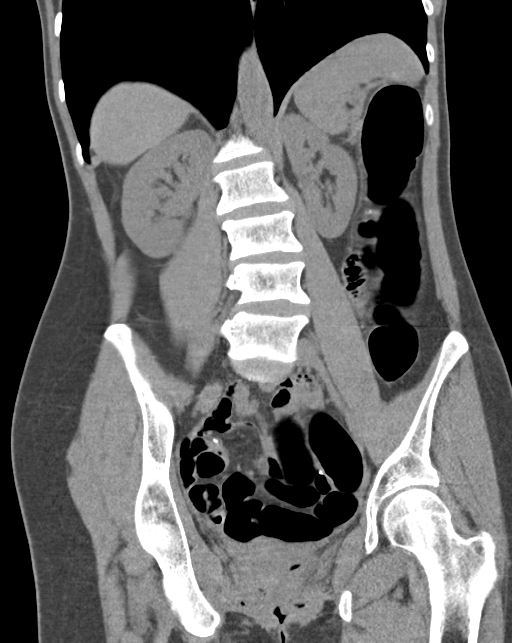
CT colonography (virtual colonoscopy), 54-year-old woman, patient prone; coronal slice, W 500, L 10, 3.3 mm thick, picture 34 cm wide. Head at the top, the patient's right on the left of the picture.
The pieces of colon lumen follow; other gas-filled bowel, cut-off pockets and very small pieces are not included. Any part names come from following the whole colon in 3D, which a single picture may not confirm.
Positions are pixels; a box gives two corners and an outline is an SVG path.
The open lumen of the colon shows in 5 places.
| Part | Side | Place | Width | Content |
| --- | --- | --- | --- | --- |
| sigmoid colon | on the patient's left | x1=279 y1=434 x2=308 y2=468 | 1.6 cm | both gas and fluid |
| sigmoid colon | on the patient's left | outline M322 417L338 425L358 453L360 478L352 489L341 488L335 482L314 449L311 429L316 419Z | 2.4 cm | gas only |
| descending colon near the left colic (splenic) flexure | on the patient's left | x1=363 y1=86 x2=422 y2=201 | 3.9 cm | filled with gas |
| junction of the sigmoid and descending colon | on the patient's left | x1=370 y1=326 x2=416 y2=378 | 2.8 cm | filled with gas |
| transverse colon | on the patient's left | x1=381 y1=205 x2=418 y2=297 | 2.4 cm | gas only |